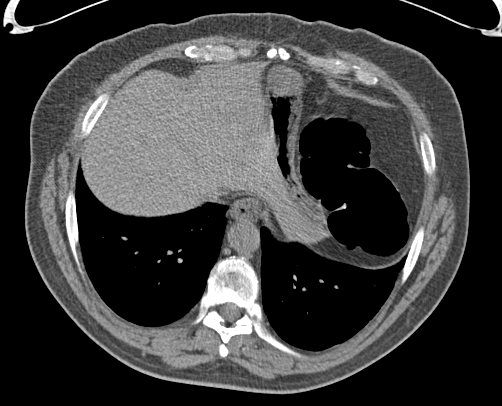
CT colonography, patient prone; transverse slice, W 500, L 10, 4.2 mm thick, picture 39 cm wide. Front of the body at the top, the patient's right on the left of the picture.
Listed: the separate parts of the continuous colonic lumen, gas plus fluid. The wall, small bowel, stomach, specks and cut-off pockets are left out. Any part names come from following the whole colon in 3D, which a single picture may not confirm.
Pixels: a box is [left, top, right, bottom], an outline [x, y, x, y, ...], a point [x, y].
Level: about 23 cm above the top of the iliac crests. One piece of colon lumen.
1. Left colic (splenic) flexure running into the transverse colon, on the patient's left: outline [330, 119, 342, 120, 347, 126, 358, 125, 362, 129, 358, 135, 368, 142, 367, 152, 356, 151, 367, 157, 368, 164, 347, 161, 344, 166, 355, 172, 375, 170, 390, 183, 402, 203, 405, 213, 399, 216, 399, 222, 405, 221, 405, 241, 390, 252, 378, 253, 357, 243, 352, 246, 349, 241, 340, 241, 328, 220, 349, 204, 343, 201, 329, 208, 303, 181, 302, 160, 312, 156, 300, 150, 302, 133, 312, 122, 326, 123]; 4.3 cm wide; no fluid.